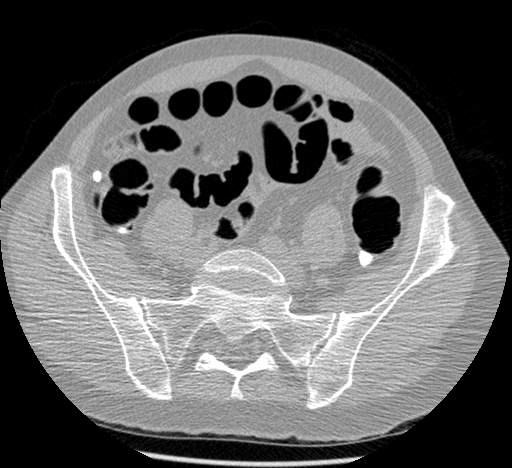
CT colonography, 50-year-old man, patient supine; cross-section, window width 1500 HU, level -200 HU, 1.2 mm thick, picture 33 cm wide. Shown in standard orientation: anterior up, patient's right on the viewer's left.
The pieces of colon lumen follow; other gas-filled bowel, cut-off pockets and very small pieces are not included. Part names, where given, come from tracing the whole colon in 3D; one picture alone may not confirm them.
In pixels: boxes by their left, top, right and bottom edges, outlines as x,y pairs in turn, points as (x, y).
The slice lies about 5 cm below the iliac crests. 3 separate pieces of colon lumen.
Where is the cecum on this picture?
On the patient's right, outline (129,159,137,161,144,167,147,175,146,180,134,187,120,186,117,189,126,196,133,194,142,197,147,195,145,205,139,205,136,214,126,221,110,223,102,213,104,200,114,185,110,172,115,165), 1.9 cm wide, no fluid.
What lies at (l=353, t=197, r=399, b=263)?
Sigmoid-descending junction, 2.8 cm wide, fluid fills about 5%, contrast-tagged, about 1740 HU, up to 8 mm deep, fluid at (l=361, t=251, r=373, b=263).
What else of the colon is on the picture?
Sigmoid colon near the descending colon, on the patient's left, outline (370,167,375,168,379,172,378,176,380,179,376,184,366,191,359,192,357,186,359,179,362,176,363,172), 1.1 cm wide, no fluid.